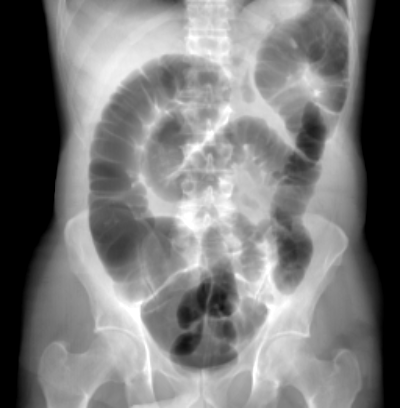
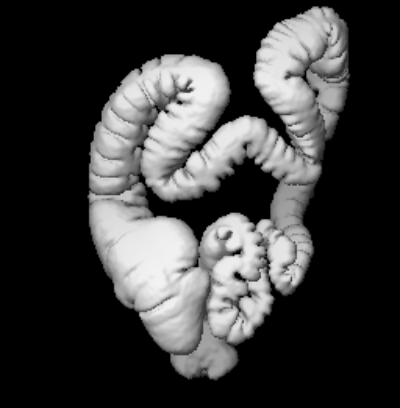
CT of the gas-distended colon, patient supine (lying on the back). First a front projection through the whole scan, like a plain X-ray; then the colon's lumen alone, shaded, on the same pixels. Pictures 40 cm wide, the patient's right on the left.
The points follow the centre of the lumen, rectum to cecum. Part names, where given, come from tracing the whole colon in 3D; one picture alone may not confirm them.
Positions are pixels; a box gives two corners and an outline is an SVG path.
Rectum: (x=219, y=370), (x=222, y=339), (x=206, y=316), (x=204, y=305).
Upper rectum or lowest sigmoid colon: (x=204, y=305), (x=216, y=292), (x=217, y=271).
Sigmoid colon: (x=217, y=271), (x=217, y=238), (x=244, y=231), (x=243, y=266), (x=223, y=292), (x=226, y=325), (x=255, y=313), (x=257, y=278), (x=252, y=241), (x=275, y=243), (x=280, y=279), (x=294, y=271), (x=299, y=263).
Junction of the sigmoid and descending colon: (x=299, y=263), (x=297, y=250), (x=287, y=220), (x=289, y=204).
Descending colon: (x=289, y=204), (x=306, y=170), (x=316, y=137), (x=326, y=111), (x=332, y=76), (x=335, y=50), (x=336, y=44).
Splenic flexure: (x=336, y=44), (x=310, y=34), (x=288, y=50).
Transverse colon: (x=288, y=50), (x=272, y=79), (x=298, y=106), (x=308, y=132), (x=304, y=163), (x=274, y=154), (x=248, y=131), (x=219, y=156), (x=193, y=184), (x=159, y=180), (x=169, y=143), (x=194, y=117), (x=208, y=84), (x=193, y=75).
Hepatic flexure: (x=193, y=75), (x=157, y=86), (x=132, y=103).
Ascending colon: (x=132, y=103), (x=116, y=137), (x=112, y=173), (x=116, y=204), (x=119, y=236), (x=132, y=252).
Cecum-ascending junction: (x=132, y=252), (x=157, y=274).
Cecum: (x=157, y=274), (x=176, y=306), (x=175, y=315).
Length along the centre, lowest rectum to cecum: 186 cm. Lumen volume: 2,340 mL gas, 90 mL fluid. Most fluid lies in the ascending colon (50 mL). The lumen is widest in the cecum-ascending junction (6.3 cm). Above the top of the iliac crests, the splenic flexure rises 17 cm and the hepatic flexure 12 cm.